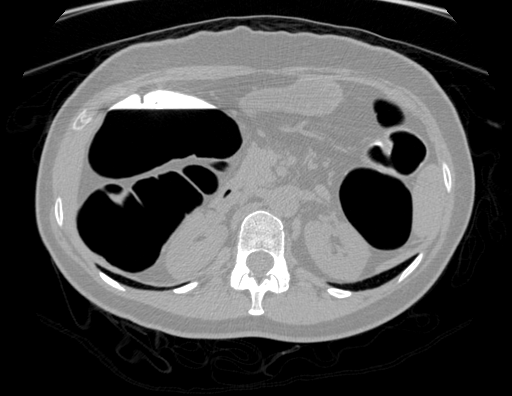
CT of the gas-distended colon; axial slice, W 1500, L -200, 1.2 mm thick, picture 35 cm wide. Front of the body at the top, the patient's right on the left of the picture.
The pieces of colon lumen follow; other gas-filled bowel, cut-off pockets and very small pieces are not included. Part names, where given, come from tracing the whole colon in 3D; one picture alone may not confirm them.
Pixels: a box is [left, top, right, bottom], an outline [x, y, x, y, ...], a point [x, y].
Position: prone (lying on the front), as the fluid layers on the front side.
The slice lies about 13 cm above the iliac crests. Colon lumen: 5 pieces.
1. Hepatic flexure, on the patient's right: outline [169, 172, 186, 180, 202, 199, 184, 213, 152, 264, 138, 271, 125, 270, 85, 243, 77, 220, 91, 194, 102, 191, 121, 207, 131, 194, 142, 205, 133, 186, 143, 179, 157, 180]; 4.4 cm wide; no fluid.
2. Transverse colon, on the patient's right: [89, 91, 241, 177]; 5.0 cm wide; fluid fills about 15%, tagged (950 HU), up to 14 mm deep, fluid at [110, 91, 215, 111].
3. Transverse colon near the hepatic flexure, on the patient's right: outline [193, 165, 201, 166, 210, 171, 215, 176, 217, 185, 214, 191, 211, 193, 204, 192, 184, 173, 183, 170, 186, 167]; 1.3 cm wide; no fluid.
4. Descending colon, on the patient's left: [340, 169, 411, 249]; 4.3 cm wide; no fluid.
5. Transverse colon near the left colic (splenic) flexure, on the patient's left: outline [400, 132, 405, 132, 417, 138, 425, 149, 423, 158, 409, 173, 402, 173, 391, 164, 386, 165, 376, 160, 370, 152, 377, 146, 376, 143, 373, 143, 380, 141, 382, 144, 379, 144, 378, 147, 388, 161, 394, 146, 391, 135]; 2.1 cm wide; a trace of fluid.